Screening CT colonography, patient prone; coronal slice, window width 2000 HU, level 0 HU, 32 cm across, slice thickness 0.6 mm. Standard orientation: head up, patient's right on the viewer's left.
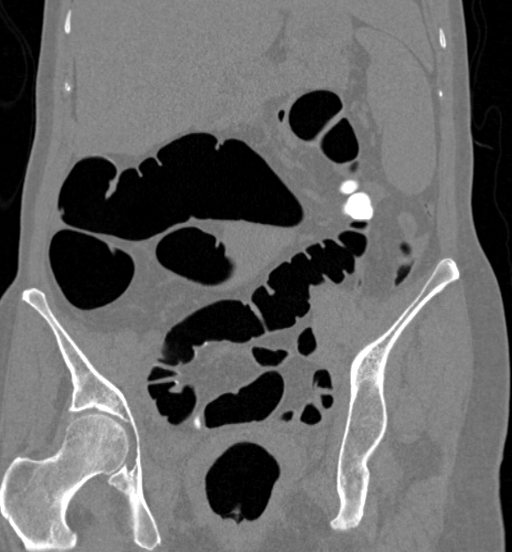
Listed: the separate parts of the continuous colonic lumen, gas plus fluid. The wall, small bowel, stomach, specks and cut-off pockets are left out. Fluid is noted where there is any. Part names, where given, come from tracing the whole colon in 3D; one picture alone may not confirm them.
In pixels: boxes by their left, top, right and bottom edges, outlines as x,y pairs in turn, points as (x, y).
12 separate pieces of colon lumen.
1. Colon, on the patient's right: (l=50, t=231, r=133, b=309); 3.9 cm wide.
2. Colon, on the patient's right: outline (192,133,210,134,216,140,217,151,225,141,243,142,297,201,301,210,299,221,282,226,190,214,185,221,137,240,64,221,65,211,62,206,59,208,60,192,79,161,96,158,114,166,114,176,104,192,107,200,116,191,125,170,134,169,141,178,139,166,143,161,152,158,161,166,158,152); 4.5 cm wide.
3. Colon, on the patient's right: outline (172,382,173,385,167,389,169,393,181,393,185,387,188,387,191,388,194,396,194,404,191,410,178,423,170,422,168,415,160,413,157,398,152,397,148,387,153,384); 1.6 cm wide.
4. Colon, on the patient's right: (l=149, t=368, r=172, b=379); 0.6 cm wide.
5. Colon, on the patient's right: (l=156, t=228, r=230, b=283); 3.0 cm wide.
6. Colon, near the midline: outline (221,301,239,301,243,306,247,305,259,320,263,332,245,341,206,338,201,344,191,345,192,356,189,360,178,359,175,364,163,361,170,359,166,338,172,328,204,307); 2.4 cm wide.
7. Colon, near the midline: outline (272,371,282,380,282,392,274,408,264,418,208,427,205,410,209,403,222,394,231,393,235,396,241,388,249,386,261,375); 2.2 cm wide.
8. Rectum, near the midline: (l=206, t=443, r=278, b=520); 3.7 cm wide.
9. Colon, on the patient's left: outline (345,232,359,233,365,238,363,251,352,255,352,271,343,268,339,282,321,273,321,281,307,286,306,312,300,317,295,315,290,326,269,329,252,300,256,289,263,287,269,296,274,295,275,289,268,283,273,270,283,263,290,264,301,252,310,260,312,256,307,248,314,245,324,248,326,239,344,248,339,236); 2.2 cm wide.
10. Colon, on the patient's left: (l=289, t=91, r=341, b=139); 2.3 cm wide.
11. Colon, on the patient's left: (l=322, t=119, r=357, b=162); 2.0 cm wide.
12. Colon, on the patient's left: (l=341, t=181, r=372, b=219); 1.6 cm wide; fluid-filled, almost no gas, contrast-tagged, about 1260 HU.